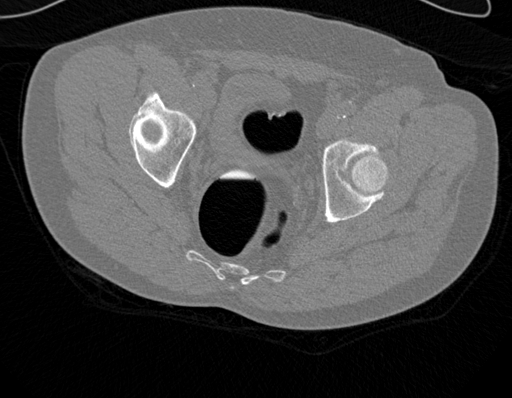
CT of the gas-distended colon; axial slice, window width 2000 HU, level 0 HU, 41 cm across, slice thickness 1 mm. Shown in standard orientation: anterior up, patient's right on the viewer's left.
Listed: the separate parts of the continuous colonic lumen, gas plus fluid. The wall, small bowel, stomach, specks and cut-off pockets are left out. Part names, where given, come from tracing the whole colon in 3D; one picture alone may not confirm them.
Positions are pixels; a box gives two corners and an outline is an SVG path.
The fluid lies against the anterior wall of the bowel, so the patient is prone (lying on the front).
Height: about 12 cm below the iliac crests. 3 separate pieces of colon lumen.
1. Rectum, near the midline: x1=199 y1=171 x2=263 y2=255; 4.8 cm wide; 5% of it is fluid, tagged bright, near 730 HU, up to 8 mm deep, fluid at x1=220 y1=171 x2=254 y2=180.
2. Sigmoid colon, near the midline: x1=243 y1=112 x2=301 y2=152; 2.6 cm wide; gas-filled, no fluid.
3. Rectosigmoid region, near the midline: x1=266 y1=234 x2=278 y2=243; 0.6 cm wide; filled with gas.